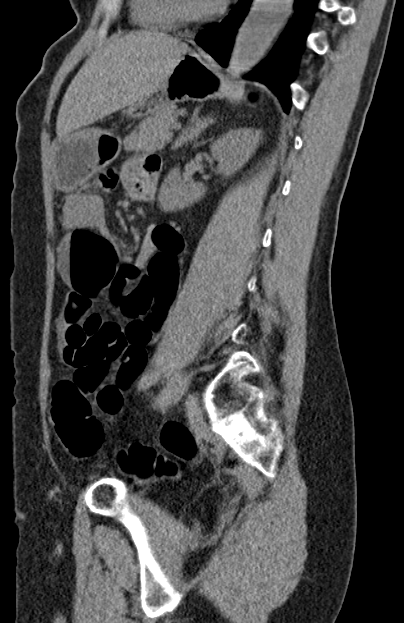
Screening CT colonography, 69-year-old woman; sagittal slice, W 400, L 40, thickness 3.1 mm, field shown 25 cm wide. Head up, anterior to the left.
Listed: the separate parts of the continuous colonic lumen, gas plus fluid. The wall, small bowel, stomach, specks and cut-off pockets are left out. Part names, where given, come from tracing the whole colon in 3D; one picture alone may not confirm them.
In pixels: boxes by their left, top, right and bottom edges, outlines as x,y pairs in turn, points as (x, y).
Patient prone: fluid settles along the front wall.
The plane lies 3 cm left of the midline. 4 separate pieces of colon lumen.
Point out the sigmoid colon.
Outline (61,382,68,382,73,386,87,403,89,412,84,414,82,420,85,422,93,418,98,422,102,438,90,453,73,452,56,428,57,422,54,420,52,409,60,405,54,402,54,391), 2.0 cm wide, filled with gas; (l=130, t=445, r=154, b=472), 1.3 cm wide, filled with gas; (l=162, t=425, r=192, b=456), 1.5 cm wide, gas only.
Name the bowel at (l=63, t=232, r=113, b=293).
Transverse colon, 2.9 cm wide, fluid fills about 15%, not tagged, about -10 HU, fluid at (l=63, t=246, r=78, b=293).